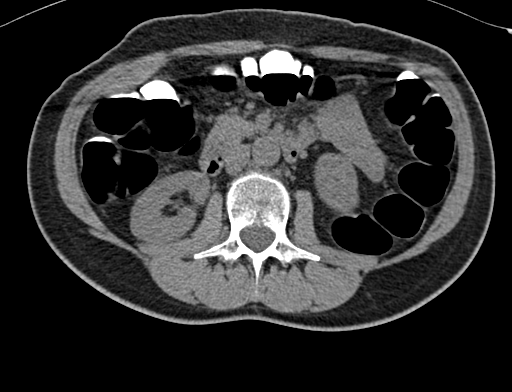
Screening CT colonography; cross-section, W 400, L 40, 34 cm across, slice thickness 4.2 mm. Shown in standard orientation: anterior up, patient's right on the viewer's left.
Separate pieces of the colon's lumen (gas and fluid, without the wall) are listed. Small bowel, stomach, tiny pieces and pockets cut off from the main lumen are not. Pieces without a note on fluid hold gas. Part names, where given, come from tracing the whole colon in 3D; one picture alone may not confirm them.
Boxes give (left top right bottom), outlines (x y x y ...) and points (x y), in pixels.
Position: prone (lying on the front), as the fluid layers on the anterior side.
The slice lies about 5 cm above the iliac crests. Colon lumen: 10 pieces.
| Part | Side | Place | Width | Content |
| --- | --- | --- | --- | --- |
| ascending colon near the hepatic flexure | on the patient's right | (84 138 115 200) | 1.7 cm | 5% of it is fluid, tagged (620 HU), up to 5 mm deep, fluid at (90 138 108 144) |
| transverse colon | on the patient's right | outline (154 81 164 82 172 88 178 108 191 123 191 133 181 144 168 149 156 147 152 139 156 129 155 118 150 110 120 132 110 132 97 124 95 113 102 103 114 95 139 92) | 2.3 cm | about 20% fluid, tagged bright, near 920 HU, fluid at (111 81 176 102) |
| transverse colon | on the patient's right | (120 135 147 147) | 0.9 cm | gas |
| hepatic flexure running into the ascending colon | on the patient's right | (124 154 154 191) | 1.7 cm | gas |
| transverse colon | near the midline | outline (272 51 286 52 295 61 309 67 312 71 306 90 303 92 298 89 292 99 287 96 283 103 275 103 268 99 261 88 263 76 257 78 256 87 248 82 248 77 245 75 246 59 255 62) | 2.6 cm | about 55% fluid, tagged bright, near 890 HU, up to 18 mm deep, fluid at (245 51 312 78) |
| transverse colon | on the patient's left | (317 82 328 96) | 0.7 cm | gas |
| junction of the sigmoid and descending colon | on the patient's left | (334 218 390 253) | 2.2 cm | gas |
| descending colon near the left colic (splenic) flexure | on the patient's left | (375 196 422 236) | 2.2 cm | gas |
| transverse colon | on the patient's left | outline (407 80 421 81 427 87 418 108 423 108 432 98 439 98 446 109 449 122 441 128 450 132 452 137 446 162 433 162 420 157 416 152 417 143 407 140 403 129 419 117 417 111 409 113 401 123 392 115 390 108 398 92 398 83) | 2.3 cm | gas, with bright residue at its wall |
| transverse colon | on the patient's left | (400 164 447 201) | 2.1 cm | gas |